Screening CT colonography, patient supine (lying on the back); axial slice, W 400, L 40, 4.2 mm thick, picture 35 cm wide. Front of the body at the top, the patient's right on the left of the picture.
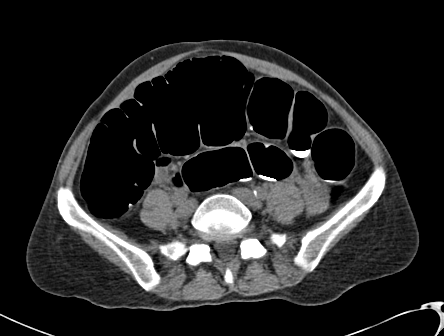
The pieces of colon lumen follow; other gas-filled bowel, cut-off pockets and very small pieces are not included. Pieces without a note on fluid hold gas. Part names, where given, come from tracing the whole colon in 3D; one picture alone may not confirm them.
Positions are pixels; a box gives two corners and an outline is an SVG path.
The slice lies about 2 cm below the top of the iliac crests. The open lumen of the colon shows in 6 places.
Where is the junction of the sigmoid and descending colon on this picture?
On the patient's left, x1=313 y1=130 x2=353 y2=178, 2.9 cm wide.
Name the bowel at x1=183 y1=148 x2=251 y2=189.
Sigmoid colon, 2.7 cm wide.
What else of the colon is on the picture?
Ascending colon running into the cecum, on the patient's right, outline M209 57L241 64L243 93L251 78L241 136L207 144L198 120L196 148L174 154L162 150L151 120L155 157L138 148L136 136L131 139L134 152L153 165L149 183L132 182L141 193L119 214H96L91 207H117L86 199L82 192L93 134L100 124L111 128L102 119L117 109L129 120L122 105L133 100L144 106L135 96L140 85L153 88L161 77L169 86L166 75L180 63Z, 4.9 cm wide.
Transverse colon, on the patient's left, x1=248 y1=79 x2=292 y2=137, 3.0 cm wide.
Sigmoid colon, on the patient's left, x1=248 y1=144 x2=291 y2=180, 2.3 cm wide, fluid fills about 5%, tagged (1290 HU), up to 5 mm deep, fluid at x1=260 y1=174 x2=275 y2=180.
Transverse colon, on the patient's left, outline M299 92L311 95L322 105L325 111L323 126L317 131L307 134L309 151L305 156L294 154L290 145V138L295 131V105Z, 2.5 cm wide, about 5% fluid, tagged bright, near 1180 HU, up to 7 mm deep, fluid at x1=292 y1=148 x2=309 y2=156.